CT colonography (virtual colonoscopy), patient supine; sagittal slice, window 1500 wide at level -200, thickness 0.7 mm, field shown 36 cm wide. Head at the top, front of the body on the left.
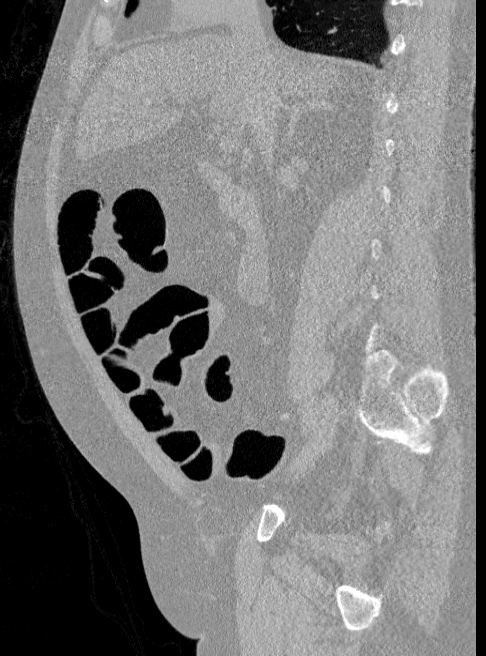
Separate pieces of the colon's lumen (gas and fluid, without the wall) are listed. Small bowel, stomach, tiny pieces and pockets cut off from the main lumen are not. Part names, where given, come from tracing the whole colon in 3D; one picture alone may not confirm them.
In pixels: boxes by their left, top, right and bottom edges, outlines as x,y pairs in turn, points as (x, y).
The plane lies 5 cm right of the midline. Colon lumen: 2 pieces.
1. Colon: (l=113, t=189, r=167, b=271); 3.4 cm wide; no fluid.
2. Colon: (l=227, t=430, r=284, b=478); 3.1 cm wide; filled with gas.